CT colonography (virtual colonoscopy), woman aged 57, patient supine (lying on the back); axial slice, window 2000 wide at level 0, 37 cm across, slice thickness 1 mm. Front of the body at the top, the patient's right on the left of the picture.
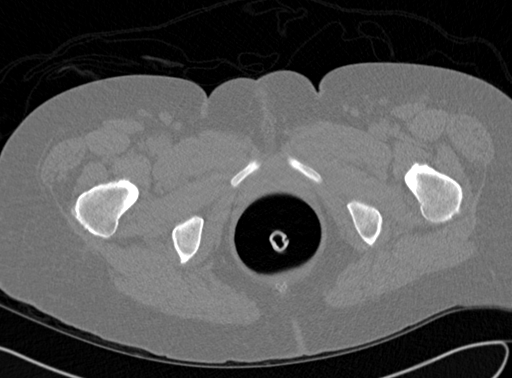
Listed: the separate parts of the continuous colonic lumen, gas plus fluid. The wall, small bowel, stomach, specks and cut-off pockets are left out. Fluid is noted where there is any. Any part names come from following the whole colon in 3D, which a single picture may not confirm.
Positions are pixels; a box gives two corners and an outline is an SVG path.
Level: about 16 cm below the top of the iliac crests. Colon lumen: one piece.
1. Rectum: x1=235 y1=195 x2=320 y2=272 (without the non-lumen island at outline M276 228L282 230L289 239V244L286 249V252L283 254H278L275 252L268 241L269 234L273 229Z); 2.6 cm wide; gas-filled; some tagged residue lies along the wall.
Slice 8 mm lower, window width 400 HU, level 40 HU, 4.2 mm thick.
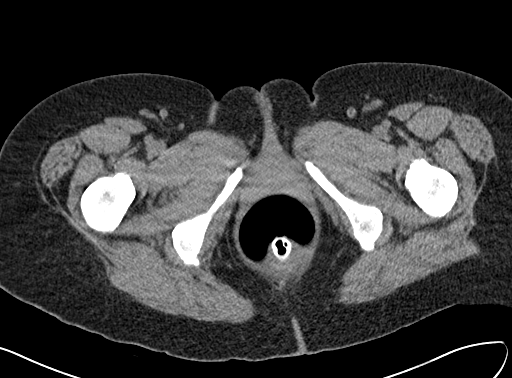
Colon lumen: one piece.
1. Rectum: outline M282 198L297 203L306 212L311 223L310 233L299 238L286 232H278L267 241L260 253L252 254L242 241L244 220L257 205Z; 2.5 cm wide.
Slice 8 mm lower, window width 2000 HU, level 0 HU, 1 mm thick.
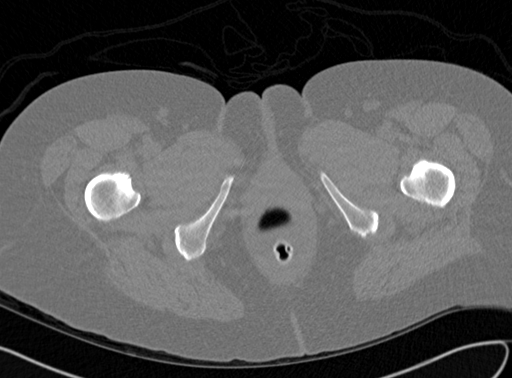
The open lumen of the colon shows in one place.
1. Rectum: x1=261 y1=211 x2=286 y2=226; 0.9 cm wide.